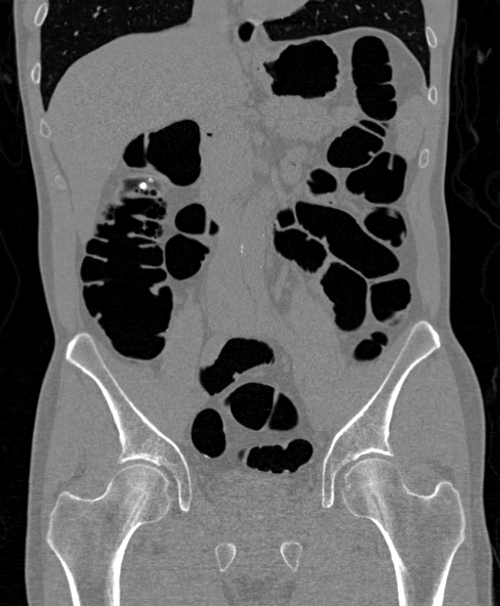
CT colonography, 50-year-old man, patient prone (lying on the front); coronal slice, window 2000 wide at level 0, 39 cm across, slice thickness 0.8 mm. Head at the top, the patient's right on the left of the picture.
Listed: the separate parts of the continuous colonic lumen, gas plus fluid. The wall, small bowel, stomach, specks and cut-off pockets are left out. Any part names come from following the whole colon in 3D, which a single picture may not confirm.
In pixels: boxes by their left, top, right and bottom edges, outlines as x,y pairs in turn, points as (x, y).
13 separate pieces of colon lumen.
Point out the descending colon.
On the patient's left, (l=327, t=126, r=382, b=167), 2.6 cm wide, filled with gas; on the patient's left, (l=346, t=153, r=405, b=203), 2.8 cm wide, gas-filled, no fluid; descending colon running into the splenic flexure, on the patient's left, (l=352, t=36, r=395, b=120), 2.6 cm wide, gas only; on the patient's left, (l=360, t=121, r=384, b=135), 0.5 cm wide, gas only; on the patient's left, outline (378,208,385,208,385,213,396,219,398,218,397,213,400,215,405,230,402,230,399,234,399,245,392,245,390,239,382,239,367,228,364,222,366,218), 1.8 cm wide, gas only.
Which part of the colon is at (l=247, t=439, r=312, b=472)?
Sigmoid colon, 1.9 cm wide, no fluid.
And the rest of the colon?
Ascending colon near the cecum, on the patient's right, (l=81, t=199, r=171, b=358), 4.7 cm wide, a trace of fluid.
Right colic (hepatic) flexure, on the patient's right, outline (185,120,194,122,199,133,199,173,192,182,183,185,173,182,145,158,143,166,127,164,124,159,126,148,138,136,143,135,142,147,145,154,150,133), 3.7 cm wide, gas only.
Sigmoid colon, on the patient's right, (l=192, t=408, r=224, b=457), 2.4 cm wide, gas only.
Sigmoid colon, near the midline, (l=226, t=383, r=273, b=429), 3.1 cm wide, no fluid.
Sigmoid colon, on the patient's left, (l=270, t=394, r=296, b=429), 1.9 cm wide, gas-filled, no fluid.
Sigmoid-descending junction, on the patient's left, outline (374,333,381,333,386,338,385,344,379,344,379,353,372,358,357,358,355,350,358,345,364,340,372,340,372,334), 1.5 cm wide, filled with gas.
Sigmoid-descending junction, on the patient's left, (l=371, t=278, r=410, b=319), 2.4 cm wide, gas-filled, no fluid.